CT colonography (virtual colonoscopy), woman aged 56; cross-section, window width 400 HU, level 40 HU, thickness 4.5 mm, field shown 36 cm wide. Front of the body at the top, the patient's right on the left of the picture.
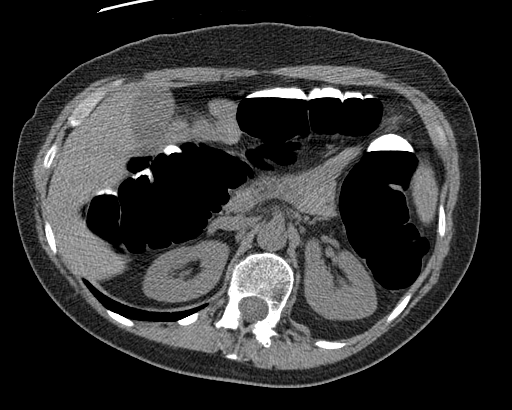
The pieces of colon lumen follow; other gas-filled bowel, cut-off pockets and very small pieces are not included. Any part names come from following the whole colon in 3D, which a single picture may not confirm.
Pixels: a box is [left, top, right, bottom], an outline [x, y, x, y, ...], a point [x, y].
The fluid lies against the anterior wall of the bowel, so the patient is prone (lying on the front).
Level: about 12 cm above the iliac crests. The open lumen of the colon shows in 5 places.
1. Hepatic flexure running into the ascending colon, on the patient's right: [88, 192, 117, 236]; 2.1 cm wide; gas only.
2. Transverse colon running into the hepatic flexure, on the patient's right: outline [189, 145, 228, 155, 245, 177, 235, 186, 225, 187, 228, 197, 219, 204, 219, 210, 209, 208, 209, 217, 201, 215, 204, 225, 196, 226, 200, 232, 195, 236, 180, 241, 170, 236, 166, 245, 152, 247, 144, 241, 140, 249, 128, 248, 121, 237, 120, 187, 129, 180, 136, 187, 138, 179, 144, 177, 152, 188, 154, 175, 161, 170, 153, 164, 165, 149, 173, 146, 183, 154, 184, 147]; 4.4 cm wide; a little fluid, contrast-tagged, about 750 HU, up to 8 mm deep, fluid at [164, 146, 180, 156].
3. Transverse colon, on the patient's left: [237, 88, 380, 139]; 3.4 cm wide; about 20% fluid, tagged bright, near 900 HU, up to 11 mm deep, fluid at [246, 88, 372, 102].
4. Transverse colon, near the midline: [264, 149, 289, 159]; 0.7 cm wide; gas only.
5. Left colic (splenic) flexure running into the transverse colon, on the patient's left: outline [386, 135, 402, 138, 413, 158, 404, 185, 392, 181, 384, 184, 404, 198, 407, 219, 398, 225, 405, 228, 410, 224, 417, 232, 405, 238, 409, 244, 426, 242, 416, 276, 399, 287, 389, 287, 378, 280, 368, 263, 369, 256, 362, 256, 351, 243, 340, 209, 345, 180, 369, 153, 372, 143]; 4.1 cm wide; fluid fills about 5%, contrast-tagged, about 1170 HU, up to 13 mm deep, fluid at [369, 135, 411, 152].